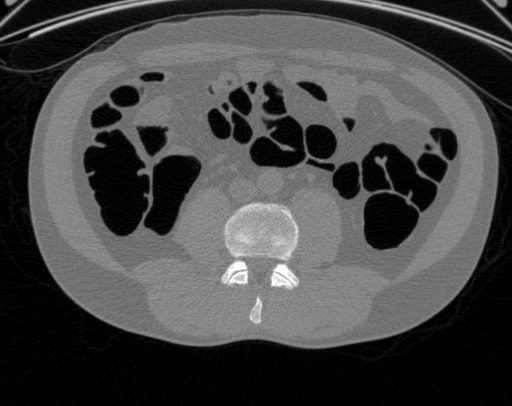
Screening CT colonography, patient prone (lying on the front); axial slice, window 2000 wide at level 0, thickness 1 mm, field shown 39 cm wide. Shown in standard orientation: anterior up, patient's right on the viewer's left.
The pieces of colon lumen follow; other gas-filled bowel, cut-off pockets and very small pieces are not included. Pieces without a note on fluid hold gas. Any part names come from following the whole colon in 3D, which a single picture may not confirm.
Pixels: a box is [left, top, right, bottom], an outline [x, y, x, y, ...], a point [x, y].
Height: about 3 cm above the iliac crests. Colon lumen: 2 pieces.
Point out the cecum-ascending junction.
On the patient's right, [84, 130, 148, 234], 3.6 cm wide.
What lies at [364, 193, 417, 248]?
Descending colon, 3.6 cm wide.